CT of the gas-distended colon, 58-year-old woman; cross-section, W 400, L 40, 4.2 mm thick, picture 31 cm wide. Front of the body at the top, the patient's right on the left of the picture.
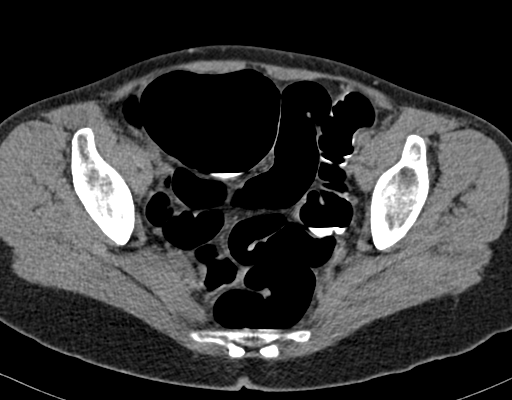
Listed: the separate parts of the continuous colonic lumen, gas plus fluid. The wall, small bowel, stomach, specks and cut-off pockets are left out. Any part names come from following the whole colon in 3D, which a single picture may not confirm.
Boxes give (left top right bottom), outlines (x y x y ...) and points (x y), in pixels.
Patient supine: fluid settles along the posterior wall.
Level: about 10 cm below the top of the iliac crests. Colon lumen: 7 pieces.
1. Colon, near the midline: (142 71 278 177); 5.9 cm wide; a little fluid, tagged bright, near 360 HU, up to 4 mm deep, fluid at (212 171 241 177).
2. Colon, on the patient's right: (147 194 167 223); 1.0 cm wide; gas-filled, no fluid.
3. Colon, on the patient's right: (173 170 222 205); 1.6 cm wide; gas-filled, no fluid.
4. Colon, near the midline: (216 264 314 326); 2.5 cm wide; gas-filled, no fluid.
5. Colon, on the patient's left: (301 192 350 234); 1.6 cm wide; fluid fills about 15%, contrast-tagged, about 910 HU, up to 7 mm deep, fluid at (311 224 344 234).
6. Colon, on the patient's left: outline (352 94 360 96 368 103 372 120 371 123 359 125 353 130 350 134 350 152 341 154 339 157 341 161 336 162 324 156 327 151 320 146 320 139 325 135 322 128 330 119 335 118 334 108 338 103 344 105 346 96); 1.7 cm wide; gas-filled; some tagged residue lies along the wall.
7. Colon, on the patient's left: (320 164 342 181); 0.8 cm wide; filled with gas.
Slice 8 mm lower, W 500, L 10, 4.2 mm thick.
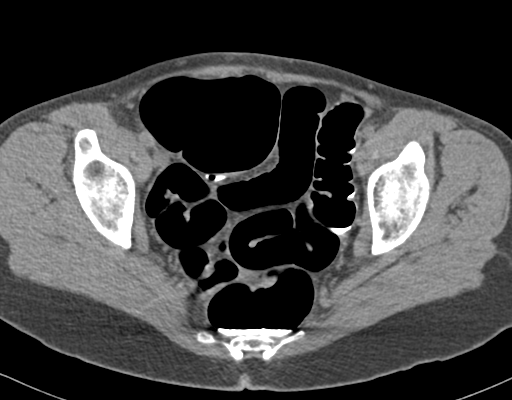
The open lumen of the colon shows in 4 places.
1. Colon, near the midline: (141 77 279 179); 5.6 cm wide; a little fluid, up to 6 mm deep, fluid at (213 170 237 179).
2. Colon, on the patient's right: outline (172 165 182 165 193 172 204 185 205 191 190 199 182 197 177 190 173 191 166 184 163 186 161 194 164 200 163 205 153 214 150 214 147 210 149 196 158 179); 1.6 cm wide; no fluid.
3. Colon, near the midline: (209 271 312 335); 2.8 cm wide; 10% of it is fluid, contrast-tagged, about 780 HU, up to 6 mm deep, fluid at (217 326 291 335).
4. Colon, on the patient's left: outline (346 104 360 109 360 118 351 136 353 146 344 150 349 159 340 164 348 167 350 172 346 182 352 191 344 199 353 204 354 211 350 228 336 232 332 225 318 217 311 196 315 193 329 200 334 197 330 189 315 186 315 182 324 180 321 175 315 175 317 161 327 160 318 151 322 146 319 134 325 117); 1.9 cm wide; under 5% fluid, tagged bright, near 710 HU, up to 5 mm deep, fluid at (333 224 351 232).
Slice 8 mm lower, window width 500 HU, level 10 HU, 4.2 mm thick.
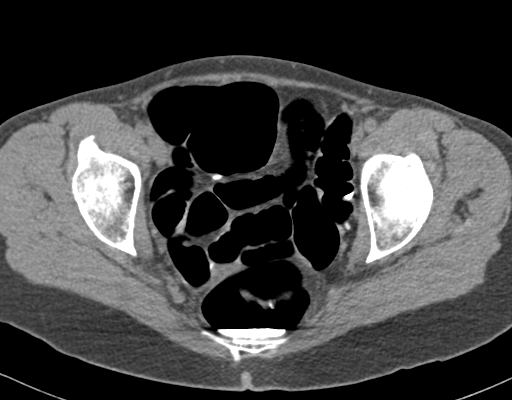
5 separate pieces of colon lumen.
1. Colon, near the midline: (151 83 277 177); 5.0 cm wide; almost all gas.
2. Colon, on the patient's right: outline (169 169 173 170 183 180 180 183 168 186 156 195 154 193 156 179 160 174); 0.9 cm wide; gas-filled, no fluid.
3. Colon, across the midline: outline (225 284 234 289 249 311 256 311 258 308 267 315 283 306 296 305 300 298 304 298 304 305 297 320 278 335 251 337 226 334 210 322 203 307 206 298); 2.3 cm wide; about 20% fluid, tagged bright, near 1140 HU, up to 7 mm deep, fluid at (217 326 286 337).
4. Colon, near the midline: outline (281 265 290 268 295 276 269 294 260 294 254 291 242 278 242 276 248 272); 1.6 cm wide; filled with gas.
5. Colon, on the patient's left: outline (340 117 347 119 348 134 344 142 347 157 341 157 339 161 347 163 350 168 351 176 343 180 351 186 351 189 339 197 339 200 348 203 350 208 338 218 328 210 324 202 325 190 317 181 320 176 317 165 320 158 325 155 323 150 327 134); 1.6 cm wide; gas-filled; some tagged residue lies along the wall.